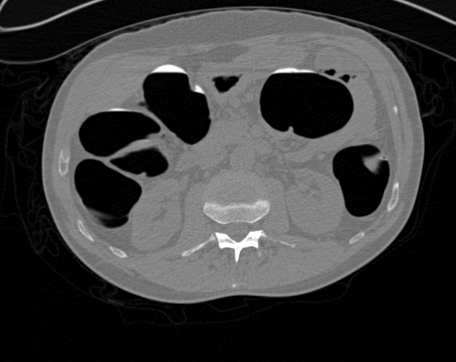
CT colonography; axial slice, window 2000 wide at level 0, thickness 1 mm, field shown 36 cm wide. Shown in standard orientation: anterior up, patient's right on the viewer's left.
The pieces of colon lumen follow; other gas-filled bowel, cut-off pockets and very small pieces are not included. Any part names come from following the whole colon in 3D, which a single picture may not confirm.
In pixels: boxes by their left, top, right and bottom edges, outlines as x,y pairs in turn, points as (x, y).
Patient prone (lying on the front): fluid settles along the anterior wall.
Height: about 8 cm above the iliac crests. The open lumen of the colon shows in 6 places.
1. Ascending colon near the right colic (hepatic) flexure, on the patient's right: outline (88,159,101,162,133,180,140,187,139,196,124,215,127,219,122,224,107,226,102,219,113,217,83,202,76,188,75,172,80,162); 3.4 cm wide; gas-filled, no fluid.
2. Transverse colon, on the patient's right: (l=79, t=108, r=159, b=155); 3.3 cm wide; gas only.
3. Transverse colon, on the patient's right: outline (150,149,154,149,159,152,167,164,166,168,158,174,147,175,145,171,134,173,111,162,111,160,123,158,130,153); 1.9 cm wide; filled with gas.
4. Transverse colon, on the patient's right: outline (167,64,184,70,189,89,193,92,195,86,199,86,205,98,210,121,205,134,193,143,186,142,172,131,148,108,146,102,143,86,146,78,152,70); 3.5 cm wide; fluid fills about 10%, tagged (1000 HU), up to 9 mm deep, fluid at (l=151, t=64, r=185, b=74) and (l=194, t=85, r=202, b=93).
5. Transverse colon, on the patient's left: (l=260, t=68, r=352, b=137); 4.7 cm wide; about 5% fluid, tagged bright, near 860 HU, up to 5 mm deep, fluid at (l=273, t=68, r=309, b=73).
6. Descending colon, on the patient's left: (l=333, t=145, r=388, b=215); 3.0 cm wide; gas only.